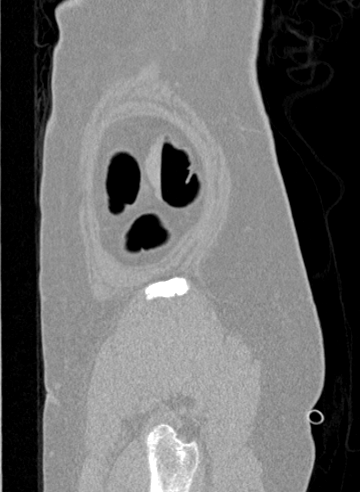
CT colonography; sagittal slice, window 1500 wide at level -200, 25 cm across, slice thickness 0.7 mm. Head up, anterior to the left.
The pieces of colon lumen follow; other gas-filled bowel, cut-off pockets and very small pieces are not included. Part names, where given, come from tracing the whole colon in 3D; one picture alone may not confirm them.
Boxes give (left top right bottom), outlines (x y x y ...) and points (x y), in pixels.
The fluid lies against the front wall of the bowel, so the patient is prone (lying on the front).
The plane lies 13 cm left of the midline. 3 separate pieces of colon lumen.
1. Transverse colon: (107 153 139 213); 2.2 cm wide; no fluid.
2. Descending colon: (127 214 166 251); 2.1 cm wide; gas only.
3. Descending colon: (147 144 198 206); 2.5 cm wide; fluid fills about 20%, about 100 HU, up to 12 mm deep, fluid at (147 145 163 186).